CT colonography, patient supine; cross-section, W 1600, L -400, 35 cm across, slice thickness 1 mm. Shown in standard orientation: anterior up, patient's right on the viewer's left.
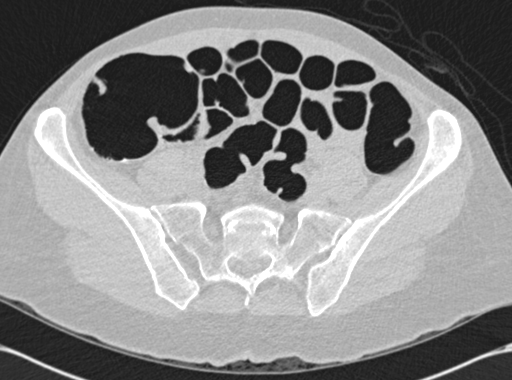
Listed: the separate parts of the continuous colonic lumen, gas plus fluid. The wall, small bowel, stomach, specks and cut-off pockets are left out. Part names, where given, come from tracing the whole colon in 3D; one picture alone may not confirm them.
Positions are pixels; a box gives two corners and an outline is an SVG path.
The slice lies about 6 cm below the top of the iliac crests. The open lumen of the colon shows in 4 places.
| Part | Side | Place | Width | Content |
| --- | --- | --- | --- | --- |
| cecum near the ascending colon | on the patient's right | x1=83 y1=53 x2=197 y2=159 | 4.4 cm | gas-filled, no fluid |
| sigmoid colon | near the midline | outline M258 122H264L275 130L271 147L263 151L254 164L245 153L239 152L238 158L244 171L239 172L231 182L223 186L209 185L204 163L206 153L212 148L222 149L224 142L236 129Z | 2.3 cm | gas only |
| sigmoid colon | near the midline | outline M287 129L299 132L305 141L303 158L289 167L290 171L300 175L305 183L302 193L294 199H284L279 196L283 191L282 186H279L274 192L264 184V166L269 161H283L287 157L286 152L276 150L281 141L282 132Z | 1.7 cm | gas-filled, no fluid |
| sigmoid colon near the descending colon | on the patient's left | x1=365 y1=82 x2=413 y2=172 | 2.6 cm | gas-filled, no fluid |
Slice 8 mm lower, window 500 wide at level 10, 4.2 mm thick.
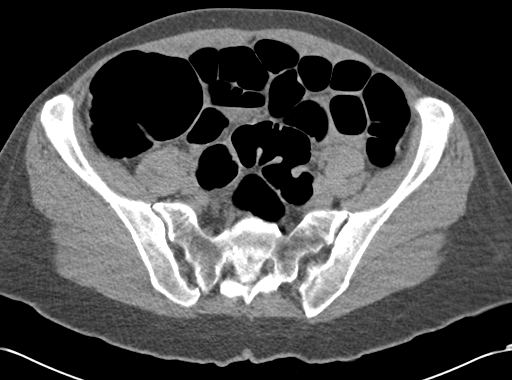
5 separate pieces of colon lumen.
| Part | Side | Place | Width | Content |
| --- | --- | --- | --- | --- |
| cecum near the ascending colon | on the patient's right | x1=91 y1=52 x2=201 y2=155 | 4.7 cm | filled with gas |
| sigmoid colon | on the patient's right | x1=198 y1=145 x2=236 y2=187 | 2.2 cm | gas-filled, no fluid |
| sigmoid colon | near the midline | outline M265 122L270 123L269 129L273 132L277 124L279 132L284 128L291 129L308 141L307 160L289 169L293 180L303 173L310 176L311 193L301 202L288 200L282 189L263 172L265 168L280 165L284 160L283 155L275 154L261 163L265 150L261 145H256L253 163L247 166L241 160L232 140L234 133L243 126Z | 1.9 cm | gas-filled, no fluid |
| sigmoid colon | near the midline | x1=236 y1=178 x2=281 y2=217 | 2.0 cm | filled with gas |
| sigmoid colon near the descending colon | on the patient's left | outline M379 74L399 89L408 111L407 120L395 138L392 153L383 163L376 162L370 156L368 142L369 139H384L369 130L373 125H384L386 122L370 116L365 99V90L374 76Z | 2.5 cm | gas-filled, no fluid |
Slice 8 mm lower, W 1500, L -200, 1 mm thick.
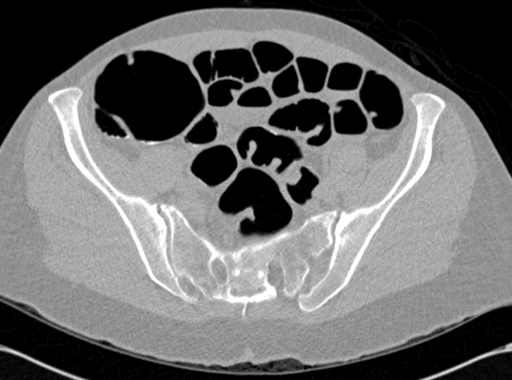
Colon lumen: 6 pieces.
| Part | Side | Place | Width | Content |
| --- | --- | --- | --- | --- |
| cecum | on the patient's right | x1=95 y1=51 x2=203 y2=139 | 5.5 cm | gas, with bright residue at its wall |
| sigmoid colon | on the patient's right | x1=192 y1=146 x2=236 y2=184 | 2.4 cm | gas only |
| sigmoid colon | near the midline | outline M247 168L265 173L277 186L291 210L290 218L283 226L270 232L243 233L241 222L246 219L251 222L255 220L253 206H245L236 212L221 209L219 203L222 195L238 174Z | 2.5 cm | filled with gas |
| sigmoid colon | near the midline | outline M252 127H260L275 136H282L292 140L300 156L295 157L280 171H278V167L282 163V159L277 156H274L268 164L264 162L256 164L253 162L252 157L258 146L254 139H250L247 143L248 148L245 150V157H242L237 144L242 134Z | 1.6 cm | no fluid |
| sigmoid colon | on the patient's left | outline M302 167L305 168L317 179V183L310 190V196L301 203L296 201L292 197L288 190V185L294 186L298 183L302 177Z | 1.2 cm | filled with gas |
| sigmoid colon | on the patient's left | x1=360 y1=71 x2=402 y2=128 | 2.4 cm | gas-filled, no fluid |